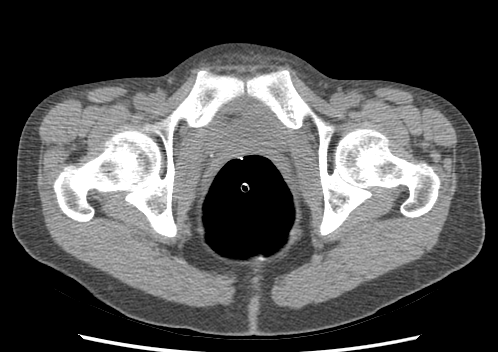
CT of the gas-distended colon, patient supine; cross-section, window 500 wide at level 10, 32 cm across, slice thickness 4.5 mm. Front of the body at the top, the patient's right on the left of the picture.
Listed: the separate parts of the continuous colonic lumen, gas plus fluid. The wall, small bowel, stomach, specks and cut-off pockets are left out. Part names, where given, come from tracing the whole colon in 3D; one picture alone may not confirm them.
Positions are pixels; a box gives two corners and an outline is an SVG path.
The slice lies about 14 cm below the top of the iliac crests. Colon lumen: one piece.
1. Rectum, near the midline: x1=205 y1=156 x2=292 y2=255; 5.4 cm wide; gas only.